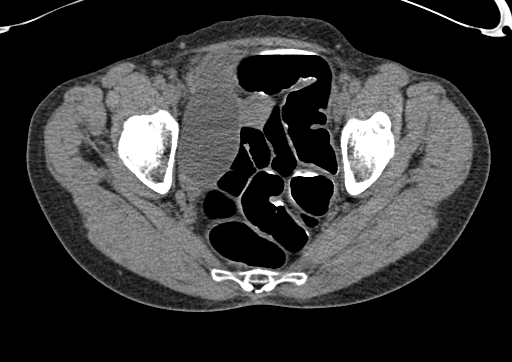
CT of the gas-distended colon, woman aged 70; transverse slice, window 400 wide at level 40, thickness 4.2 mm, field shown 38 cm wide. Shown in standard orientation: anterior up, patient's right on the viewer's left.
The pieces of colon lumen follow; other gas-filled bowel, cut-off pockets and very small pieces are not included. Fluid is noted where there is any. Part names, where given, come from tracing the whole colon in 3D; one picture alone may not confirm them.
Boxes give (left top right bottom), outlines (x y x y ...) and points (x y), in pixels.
The fluid lies against the anterior wall of the bowel, so the patient is prone (lying on the front).
Height: about 10 cm below the top of the iliac crests. Colon lumen: 4 pieces.
1. Sigmoid colon, near the midline: outline (229 223 244 225 257 237 274 246 282 254 282 263 276 266 251 264 229 257 219 251 214 246 210 234 213 229); 2.6 cm wide.
2. Sigmoid colon, on the patient's left: outline (262 49 304 51 325 64 328 90 325 103 316 108 324 115 324 122 313 121 306 130 327 133 335 172 300 158 290 125 284 118 289 95 310 87 319 78 300 74 291 84 274 92 249 88 243 83 242 67 259 56 250 53); 3.0 cm wide; about 5% fluid, contrast-tagged, about 690 HU, up to 6 mm deep, fluid at (251 49 307 56).
3. Sigmoid colon, near the midline: outline (262 173 276 176 282 181 281 190 269 194 266 198 270 204 281 201 285 214 295 226 304 231 306 237 296 248 289 247 271 231 253 222 244 211 242 198 254 178); 2.1 cm wide; a little fluid, tagged bright, near 530 HU, fluid at (272 201 283 212).
4. Sigmoid colon, on the patient's left: (291 173 332 214); 2.4 cm wide; about 5% fluid, tagged (730 HU), up to 4 mm deep, fluid at (301 173 311 177).